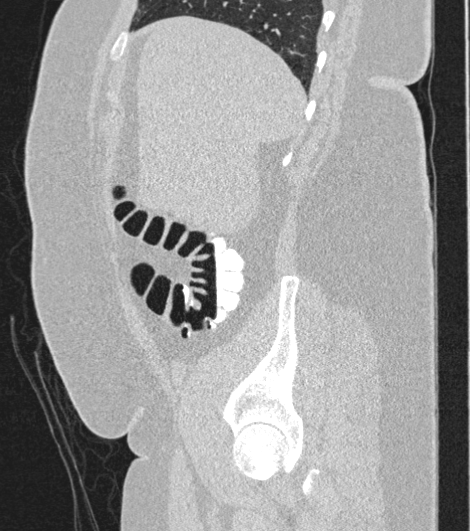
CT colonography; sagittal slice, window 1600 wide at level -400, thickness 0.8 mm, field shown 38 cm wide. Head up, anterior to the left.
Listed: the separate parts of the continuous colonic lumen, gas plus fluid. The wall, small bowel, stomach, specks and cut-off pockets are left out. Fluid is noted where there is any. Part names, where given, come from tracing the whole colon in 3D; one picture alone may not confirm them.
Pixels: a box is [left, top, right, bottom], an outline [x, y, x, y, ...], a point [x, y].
Patient supine (face up): fluid settles along the back wall.
The plane lies 10 cm right of the midline. 8 separate pieces of colon lumen.
1. Colon: [114, 186, 124, 197]; 0.6 cm wide.
2. Colon: outline [124, 202, 131, 202, 134, 206, 119, 220, 115, 216, 115, 209, 118, 205]; 1.0 cm wide.
3. Colon: outline [138, 211, 143, 213, 144, 212, 146, 214, 146, 219, 138, 234, 133, 235, 127, 232, 123, 226]; 1.3 cm wide.
4. Colon: [132, 264, 153, 294]; 1.6 cm wide.
5. Colon: [144, 217, 163, 244]; 1.2 cm wide.
6. Colon: [147, 275, 169, 314]; 1.5 cm wide.
7. Colon: outline [173, 223, 182, 225, 184, 230, 174, 246, 171, 249, 167, 249, 164, 247, 164, 244]; 1.0 cm wide.
8. Colon: outline [191, 232, 205, 236, 205, 244, 222, 239, 243, 261, 235, 307, 218, 322, 209, 322, 211, 317, 204, 315, 195, 329, 189, 321, 176, 324, 170, 315, 176, 284, 188, 288, 185, 313, 202, 307, 194, 293, 209, 294, 201, 285, 190, 284, 208, 282, 192, 275, 206, 271, 192, 264, 211, 256, 198, 254, 205, 244, 200, 242, 186, 256, 178, 253]; 2.7 cm wide; 50% of it is fluid, tagged bright, near 880 HU, up to 28 mm deep, fluid at [209, 239, 243, 322] and [181, 285, 188, 302].